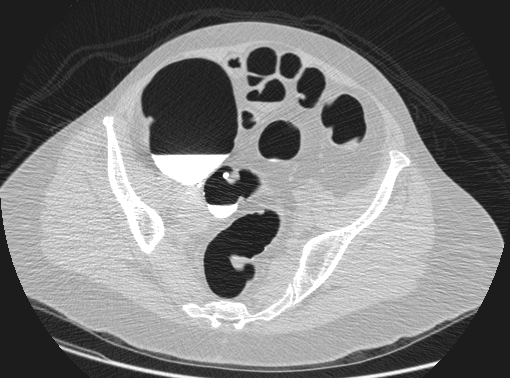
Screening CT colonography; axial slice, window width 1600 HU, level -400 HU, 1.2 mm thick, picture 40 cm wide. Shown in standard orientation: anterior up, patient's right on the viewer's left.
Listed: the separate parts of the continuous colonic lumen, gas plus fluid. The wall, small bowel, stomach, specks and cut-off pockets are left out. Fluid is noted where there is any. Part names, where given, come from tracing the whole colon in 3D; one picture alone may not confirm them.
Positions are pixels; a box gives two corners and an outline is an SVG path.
The fluid lies against the back wall of the bowel, so the patient is supine.
Height: about 9 cm below the top of the iliac crests. 5 separate pieces of colon lumen.
| Part | Side | Place | Width | Content |
| --- | --- | --- | --- | --- |
| colon | on the patient's right | x1=142 y1=59 x2=236 y2=185 | 6.4 cm | about 20% fluid, tagged bright, near 1490 HU, up to 27 mm deep, fluid at x1=153 y1=152 x2=227 y2=185 |
| colon | near the midline | outline M226 166L231 170H224L221 176L229 185H235L240 179L239 172L243 170L255 176L258 184L254 185L256 186L255 188L252 189L248 196H236V207L231 213L225 216H217L207 206L206 198L208 197L205 196L204 187L205 185L215 187V185L206 183L207 180L215 172L223 170H218L220 168Z | 2.3 cm | 20% of it is fluid, contrast-tagged, about 950 HU, up to 12 mm deep, fluid at x1=207 y1=202 x2=236 y2=216 |
| colon | near the midline | outline M268 211L276 214L278 219L277 230L269 243L251 257L236 253L226 256L236 272L243 271L247 264L252 265V276L245 278L243 287L236 295L227 297L217 294L210 287L205 273L204 265L207 263L204 258L208 245L239 218L255 213L262 215Z | 3.0 cm | gas |
| colon | near the midline | x1=259 y1=121 x2=299 y2=158 | 2.6 cm | gas |
| colon | on the patient's left | x1=322 y1=95 x2=365 y2=143 | 2.6 cm | gas |